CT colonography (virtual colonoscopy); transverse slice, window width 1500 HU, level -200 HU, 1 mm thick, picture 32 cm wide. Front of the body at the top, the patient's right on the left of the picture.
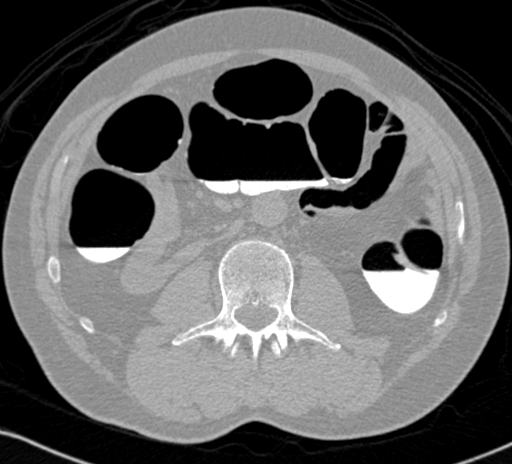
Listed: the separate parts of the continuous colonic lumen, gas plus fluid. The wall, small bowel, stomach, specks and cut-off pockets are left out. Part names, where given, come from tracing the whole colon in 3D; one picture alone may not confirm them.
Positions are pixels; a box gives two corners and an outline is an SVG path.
Position: supine, as the fluid layers on the back side.
The slice lies about 5 cm above the iliac crests. The open lumen of the colon shows in 7 places.
1. Colon, on the patient's right: x1=70 y1=169 x2=153 y2=262; 4.7 cm wide; fluid fills about 10%, tagged (840 HU), up to 11 mm deep, fluid at x1=77 y1=246 x2=128 y2=262.
2. Colon, on the patient's right: x1=97 y1=95 x2=182 y2=171; 4.2 cm wide; filled with gas.
3. Colon, across the midline: x1=188 y1=103 x2=327 y2=194; 4.4 cm wide; about 15% fluid, tagged (810 HU), up to 11 mm deep, fluid at x1=199 y1=177 x2=327 y2=194.
4. Colon, near the midline: x1=213 y1=59 x2=311 y2=118; 3.4 cm wide; gas-filled, no fluid.
5. Colon, on the patient's left: x1=309 y1=89 x2=365 y2=182; 3.4 cm wide; a little fluid, tagged (420 HU), up to 4 mm deep, fluid at x1=330 y1=176 x2=350 y2=182.
6. Colon, on the patient's left: x1=363 y1=242 x2=406 y2=313; 2.3 cm wide; about 65% fluid, contrast-tagged, about 790 HU, up to 29 mm deep, fluid at x1=364 y1=268 x2=406 y2=313.
7. Colon, on the patient's left: outline M413 230H429L439 237L441 243V261L437 268L435 284L430 296L420 307H418V271L424 270L425 267L412 261L402 244L405 235Z; 2.2 cm wide; 30% of it is fluid, contrast-tagged, about 800 HU, up to 25 mm deep, fluid at x1=418 y1=268 x2=438 y2=307.
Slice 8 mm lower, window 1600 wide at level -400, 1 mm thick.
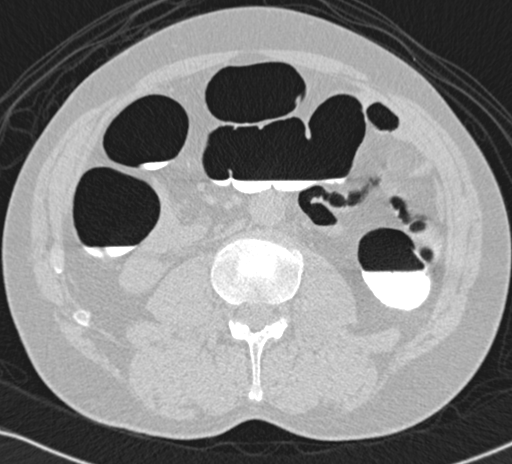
5 separate pieces of colon lumen.
1. Colon, on the patient's right: x1=74 y1=168 x2=159 y2=256; 4.9 cm wide; 10% of it is fluid, tagged (680 HU), up to 8 mm deep, fluid at x1=84 y1=244 x2=135 y2=256.
2. Colon, on the patient's right: x1=104 y1=95 x2=187 y2=169; 4.2 cm wide; about 5% fluid, tagged (1000 HU), up to 7 mm deep, fluid at x1=143 y1=159 x2=169 y2=169.
3. Colon, near the midline: x1=203 y1=95 x2=364 y2=192; 3.9 cm wide; 10% of it is fluid, tagged bright, near 820 HU, up to 10 mm deep, fluid at x1=322 y1=176 x2=344 y2=183 and x1=213 y1=177 x2=315 y2=192.
4. Colon, near the midline: x1=206 y1=63 x2=304 y2=122; 3.5 cm wide; filled with gas.
5. Colon, on the patient's left: x1=359 y1=229 x2=424 y2=310; 3.4 cm wide; fluid fills about 50%, tagged (790 HU), up to 27 mm deep, fluid at x1=363 y1=268 x2=424 y2=310.
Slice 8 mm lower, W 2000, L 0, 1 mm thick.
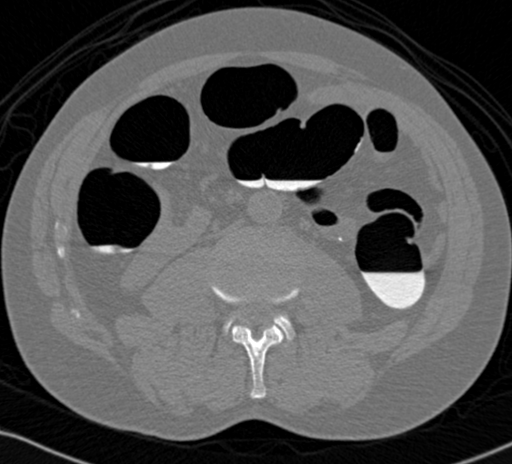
5 separate pieces of colon lumen.
1. Colon, on the patient's right: x1=78 y1=168 x2=159 y2=252; 4.7 cm wide; fluid fills about 5%, contrast-tagged, about 480 HU, up to 6 mm deep, fluid at x1=92 y1=244 x2=132 y2=252.
2. Colon, on the patient's right: x1=110 y1=96 x2=188 y2=168; 4.2 cm wide; about 5% fluid, contrast-tagged, about 860 HU, up to 6 mm deep, fluid at x1=132 y1=160 x2=172 y2=168.
3. Colon, near the midline: x1=201 y1=64 x2=296 y2=127; 3.7 cm wide; gas-filled, no fluid.
4. Colon, on the patient's left: x1=228 y1=105 x2=363 y2=190; 4.0 cm wide; fluid fills about 10%, tagged bright, near 880 HU, up to 10 mm deep, fluid at x1=238 y1=175 x2=319 y2=190.
5. Colon, on the patient's left: x1=356 y1=213 x2=422 y2=308; 3.6 cm wide; about 35% fluid, contrast-tagged, about 800 HU, up to 25 mm deep, fluid at x1=362 y1=269 x2=422 y2=308.